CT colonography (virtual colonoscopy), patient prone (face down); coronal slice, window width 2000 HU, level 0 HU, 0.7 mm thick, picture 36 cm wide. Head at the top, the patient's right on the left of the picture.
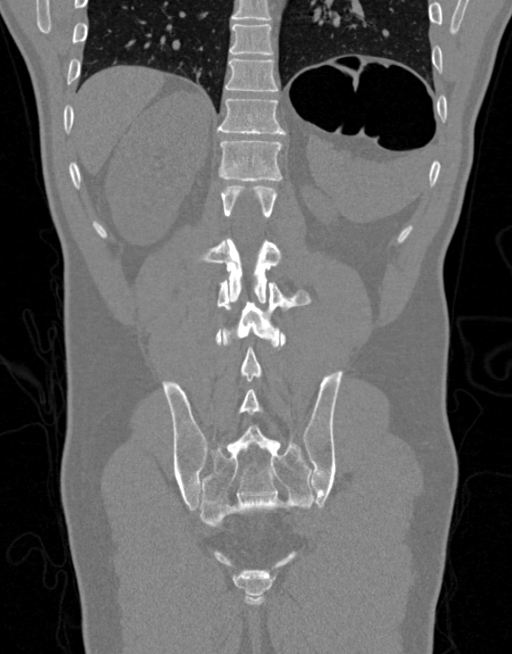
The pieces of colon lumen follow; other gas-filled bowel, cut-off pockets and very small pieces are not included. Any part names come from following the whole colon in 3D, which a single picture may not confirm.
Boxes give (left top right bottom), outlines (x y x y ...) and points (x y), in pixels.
The open lumen of the colon shows in 2 places.
1. Loop of colon, on the patient's left: (290 64 434 149); 4.9 cm wide; no fluid.
2. Loop of colon, on the patient's left: (337 57 359 68); 0.8 cm wide; no fluid.